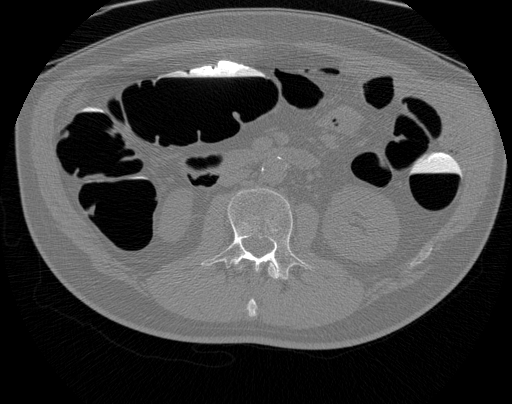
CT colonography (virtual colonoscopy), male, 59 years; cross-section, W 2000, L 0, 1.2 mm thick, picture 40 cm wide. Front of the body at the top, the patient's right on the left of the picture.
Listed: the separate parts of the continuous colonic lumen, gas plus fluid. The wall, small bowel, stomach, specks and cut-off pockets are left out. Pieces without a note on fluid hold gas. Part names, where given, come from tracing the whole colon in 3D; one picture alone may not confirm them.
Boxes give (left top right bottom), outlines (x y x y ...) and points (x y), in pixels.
The fluid lies against the anterior wall of the bowel, so the patient is prone.
The slice lies about 8 cm above the iliac crests. The open lumen of the colon shows in 5 places.
1. Hepatic flexure, on the patient's right: outline (81 113 107 116 112 122 111 127 104 131 112 138 119 134 122 148 133 152 118 160 139 160 139 170 117 176 99 171 79 176 78 166 72 173 67 171 57 154 57 145 70 135 66 128); 3.5 cm wide; gas-filled; some tagged residue lies along the wall.
2. Hepatic flexure running into the ascending colon, on the patient's right: (79 180 156 249); 4.4 cm wide; gas-filled; some tagged residue lies along the wall.
3. Transverse colon, on the patient's right: (109 101 123 120); 0.8 cm wide.
4. Transverse colon, on the patient's right: (122 60 277 145); 4.9 cm wide; 15% of it is fluid, contrast-tagged, about 980 HU, up to 16 mm deep, fluid at (162 60 264 80).
5. Descending colon, on the patient's left: (410 152 461 209); 3.7 cm wide; fluid fills about 40%, contrast-tagged, about 750 HU, up to 19 mm deep, fluid at (411 152 461 175).
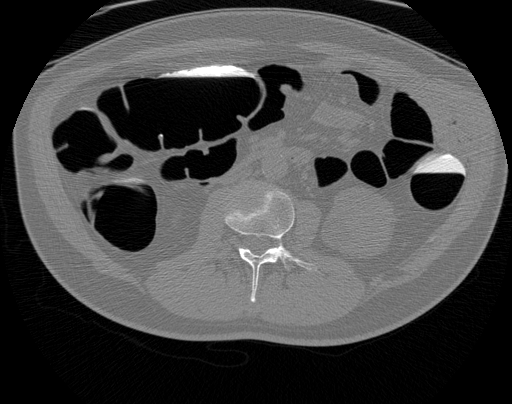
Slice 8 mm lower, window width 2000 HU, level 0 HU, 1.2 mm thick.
The open lumen of the colon shows in 5 places.
1. Transverse colon near the hepatic flexure, on the patient's right: outline (78 111 94 114 108 139 115 146 112 151 101 153 96 158 94 162 99 165 83 166 72 171 66 168 57 156 57 153 66 149 69 144 65 141 55 147 53 135 59 125); 3.0 cm wide.
2. Ascending colon near the hepatic flexure, on the patient's right: (92 186 156 250); 4.4 cm wide.
3. Transverse colon, on the patient's right: (98 65 259 150); 5.0 cm wide; 10% of it is fluid, tagged bright, near 1020 HU, up to 12 mm deep, fluid at (157 65 253 79).
4. Hepatic flexure, on the patient's right: outline (121 155 129 155 132 158 130 165 126 168 118 169 105 165); 1.1 cm wide.
5. Descending colon, on the patient's left: (411 153 465 209); 3.7 cm wide; about 35% fluid, tagged bright, near 740 HU, up to 19 mm deep, fluid at (415 153 465 176).
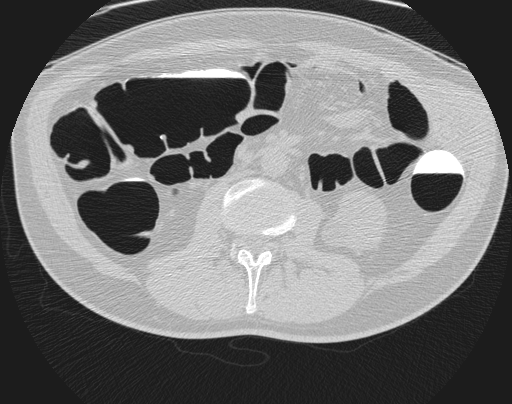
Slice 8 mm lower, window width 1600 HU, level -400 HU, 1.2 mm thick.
4 separate pieces of colon lumen.
1. Transverse colon near the hepatic flexure, on the patient's right: outline (79 108 84 109 93 123 111 137 124 155 120 160 102 135 109 156 109 169 103 175 86 179 73 178 66 166 82 170 91 161 83 158 75 163 71 162 68 160 69 152 60 156 51 144 54 125); 3.2 cm wide.
2. Ascending colon, on the patient's right: (78 182 158 253); 4.1 cm wide; gas, with bright residue at its wall.
3. Transverse colon, on the patient's right: (95 69 249 157); 4.9 cm wide; about 5% fluid, tagged bright, near 790 HU, up to 9 mm deep, fluid at (155 69 243 79).
4. Descending colon, on the patient's left: (411 150 463 210); 3.7 cm wide; about 40% fluid, contrast-tagged, about 830 HU, up to 20 mm deep, fluid at (414 150 463 175).